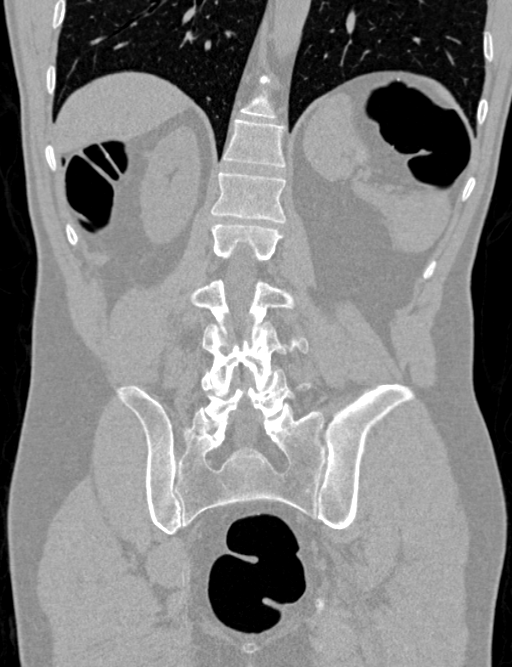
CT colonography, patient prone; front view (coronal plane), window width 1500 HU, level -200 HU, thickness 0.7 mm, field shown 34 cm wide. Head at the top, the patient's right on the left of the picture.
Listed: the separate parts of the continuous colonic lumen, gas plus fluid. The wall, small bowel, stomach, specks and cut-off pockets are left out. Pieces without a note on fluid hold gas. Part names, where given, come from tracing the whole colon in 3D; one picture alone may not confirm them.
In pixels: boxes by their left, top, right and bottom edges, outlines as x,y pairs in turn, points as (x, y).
Colon lumen: 5 pieces.
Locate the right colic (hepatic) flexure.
Right colic (hepatic) flexure running into the ascending colon, on the patient's right, (l=66, t=156, r=112, b=231), 2.7 cm wide; on the patient's right, outline (93,145,96,145,99,148,104,158,115,171,115,173,118,176,116,179,113,179,98,164,92,161,86,155,84,149), 0.9 cm wide; on the patient's right, outline (111,141,122,143,123,152,126,158,126,165,123,172,121,172,117,164,110,156,110,154,102,145,102,143), 1.0 cm wide.
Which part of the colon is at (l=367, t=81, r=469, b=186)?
Descending colon, 3.8 cm wide.
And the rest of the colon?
Rectum, near the midline, (l=209, t=515, r=304, b=632), 3.6 cm wide.